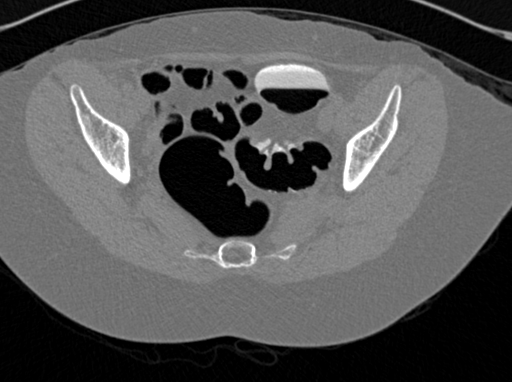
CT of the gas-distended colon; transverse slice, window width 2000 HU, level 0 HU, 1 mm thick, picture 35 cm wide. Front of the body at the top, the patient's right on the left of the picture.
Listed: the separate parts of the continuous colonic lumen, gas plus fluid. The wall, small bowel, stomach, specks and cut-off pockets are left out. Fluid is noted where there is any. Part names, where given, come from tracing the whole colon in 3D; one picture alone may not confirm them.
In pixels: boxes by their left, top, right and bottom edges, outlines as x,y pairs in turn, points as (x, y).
The fluid lies against the anterior wall of the bowel, so the patient is prone.
The slice lies about 10 cm below the iliac crests. Colon lumen: 3 pieces.
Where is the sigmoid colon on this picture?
Near the midline, (l=236, t=139, r=330, b=190), 2.5 cm wide, about 10% fluid, tagged bright, near 380 HU, up to 10 mm deep, fluid at (l=256, t=139, r=267, b=155) and (l=271, t=140, r=295, b=154); near the midline, (l=260, t=64, r=329, b=112), 3.2 cm wide, fluid fills about 60%, tagged (540 HU), up to 20 mm deep, fluid at (l=260, t=64, r=329, b=92).
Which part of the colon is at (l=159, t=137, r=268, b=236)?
Upper rectum or lowest sigmoid colon, 4.3 cm wide.